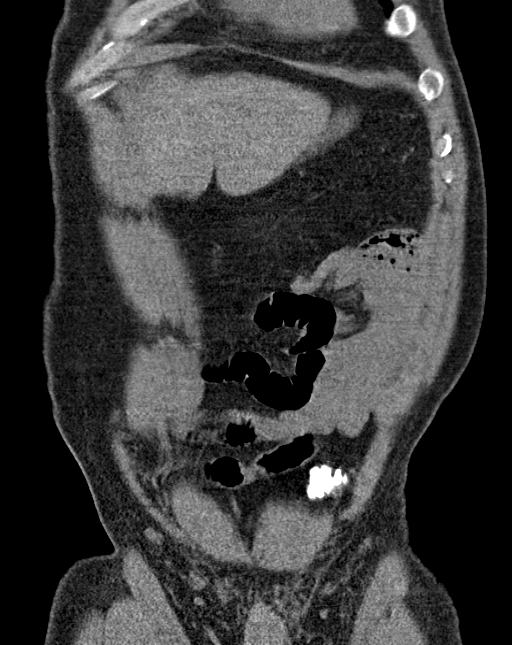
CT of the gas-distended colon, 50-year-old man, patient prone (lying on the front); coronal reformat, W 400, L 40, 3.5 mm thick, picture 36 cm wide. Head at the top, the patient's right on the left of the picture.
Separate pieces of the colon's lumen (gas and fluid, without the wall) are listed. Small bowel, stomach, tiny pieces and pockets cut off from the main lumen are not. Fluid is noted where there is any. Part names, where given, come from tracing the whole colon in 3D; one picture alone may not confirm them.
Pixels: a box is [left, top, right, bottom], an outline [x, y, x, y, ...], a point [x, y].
The open lumen of the colon shows in one place.
Sigmoid colon, on the patient's left, at outline [323, 468, 328, 469, 330, 471, 331, 476, 333, 476, 337, 471, 341, 477, 339, 481, 331, 480, 328, 485, 328, 490, 324, 491, 322, 495, 317, 495, 316, 493, 312, 493, 309, 491, 312, 483, 311, 471, 313, 469]: 1.3 cm wide, fluid-filled, almost no gas, tagged bright, near 1240 HU.